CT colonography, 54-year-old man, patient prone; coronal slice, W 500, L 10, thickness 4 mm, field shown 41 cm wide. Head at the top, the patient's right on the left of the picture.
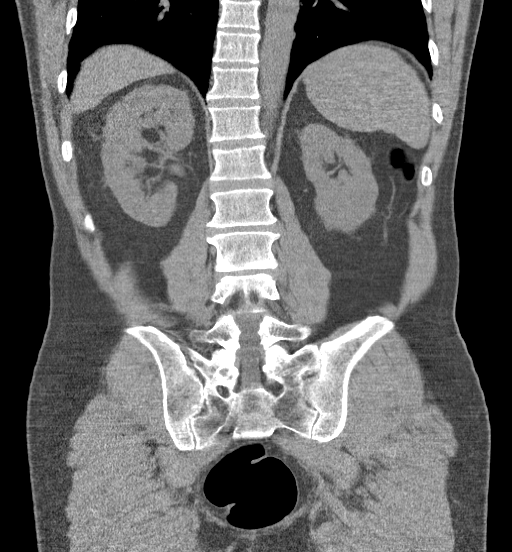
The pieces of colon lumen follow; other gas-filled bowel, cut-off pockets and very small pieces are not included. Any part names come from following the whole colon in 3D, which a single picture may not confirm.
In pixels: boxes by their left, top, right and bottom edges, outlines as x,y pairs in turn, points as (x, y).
The open lumen of the colon shows in one place.
| Part | Side | Place | Width | Content |
| --- | --- | --- | --- | --- |
| rectum | across the midline | (l=205, t=446, r=295, b=527) | 4.8 cm | gas-filled, no fluid |